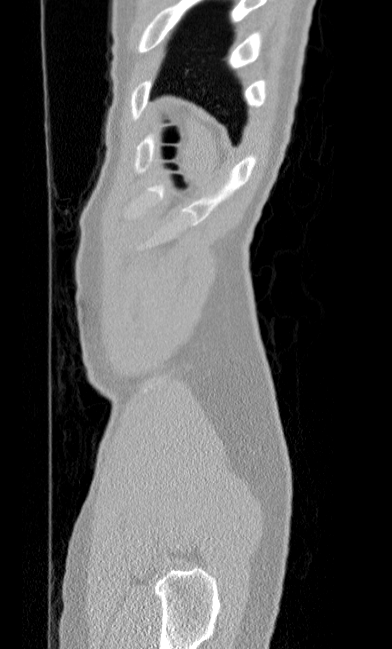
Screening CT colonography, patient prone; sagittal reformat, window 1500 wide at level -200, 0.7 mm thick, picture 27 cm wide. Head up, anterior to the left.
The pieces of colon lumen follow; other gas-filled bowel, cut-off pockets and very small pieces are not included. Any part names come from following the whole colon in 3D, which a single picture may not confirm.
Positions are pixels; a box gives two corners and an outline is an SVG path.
The plane lies 14 cm left of the midline. Colon lumen: 2 pieces.
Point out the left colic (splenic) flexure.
x1=163 y1=147 x2=174 y2=158, 0.8 cm wide, filled with gas; x1=164 y1=127 x2=178 y2=142, 0.9 cm wide, filled with gas.